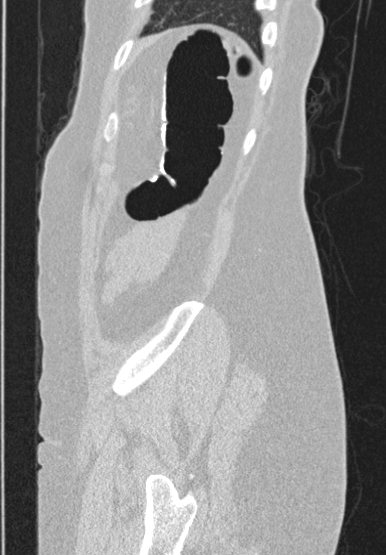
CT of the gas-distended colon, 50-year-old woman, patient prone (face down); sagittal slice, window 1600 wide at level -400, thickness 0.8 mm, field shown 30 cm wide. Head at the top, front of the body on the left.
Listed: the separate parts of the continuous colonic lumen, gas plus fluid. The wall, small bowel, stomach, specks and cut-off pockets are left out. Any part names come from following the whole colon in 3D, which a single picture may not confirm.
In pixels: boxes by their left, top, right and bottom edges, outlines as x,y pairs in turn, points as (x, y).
The plane lies 11 cm left of the midline. 2 separate pieces of colon lumen.
Splenic flexure running into the transverse colon at outline (201,30,219,37,228,62,227,74,216,76,226,81,232,101,227,121,216,125,223,131,222,144,217,146,219,162,195,199,153,219,136,219,126,209,127,197,133,189,145,181,153,183,156,181,150,179,161,175,171,186,177,184,170,174,160,170,169,151,161,138,162,125,169,123,162,119,162,104,167,101,165,78,177,46): 4.7 cm wide, a little fluid, tagged (910 HU), up to 5 mm deep, fluid at (l=162, t=102, r=167, b=120), (l=161, t=123, r=166, b=144) and (l=160, t=161, r=165, b=172). Splenic flexure at (l=237, t=57, r=249, b=74): 0.9 cm wide, no fluid.